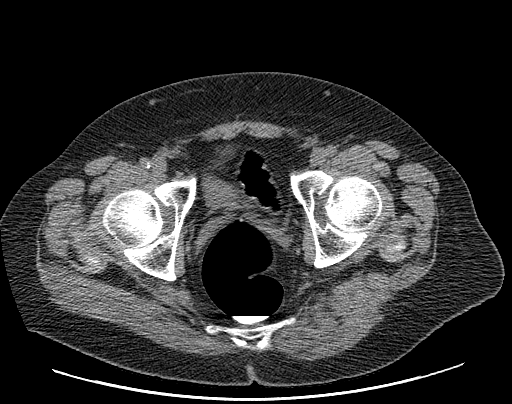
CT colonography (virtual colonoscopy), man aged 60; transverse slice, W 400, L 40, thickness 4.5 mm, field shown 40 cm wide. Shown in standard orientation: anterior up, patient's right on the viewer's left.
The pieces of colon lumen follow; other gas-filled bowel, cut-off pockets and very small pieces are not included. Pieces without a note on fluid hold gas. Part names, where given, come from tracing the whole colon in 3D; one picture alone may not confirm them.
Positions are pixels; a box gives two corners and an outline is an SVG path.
Position: supine, as the fluid layers on the back side.
Height: about 13 cm below the top of the iliac crests. Colon lumen: 2 pieces.
Rectum, near the midline, at x1=203 y1=226 x2=281 y2=322: 3.8 cm wide, about 5% fluid, tagged bright, near 990 HU, up to 7 mm deep, fluid at x1=232 y1=314 x2=268 y2=322. Sigmoid colon, near the midline, at outline M252 159L258 160V167L266 178L264 181L266 182L265 183L267 185L268 190L271 191L272 194L267 199L263 198V196L256 193L254 194L246 182L245 176L247 162Z: 1.4 cm wide.
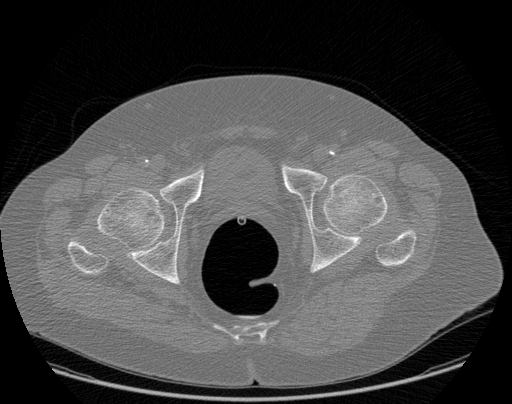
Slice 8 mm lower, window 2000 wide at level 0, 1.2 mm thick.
The open lumen of the colon shows in one place.
Rectum, near the midline, at x1=202 y1=219 x2=277 y2=319: 4.5 cm wide, under 5% fluid, tagged bright, near 270 HU, up to 5 mm deep, fluid at x1=236 y1=314 x2=259 y2=319.
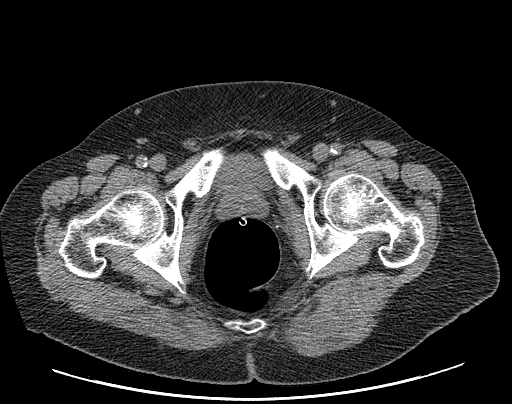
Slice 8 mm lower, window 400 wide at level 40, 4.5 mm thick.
The open lumen of the colon shows in one place.
Rectum, near the midline, at x1=207 y1=219 x2=278 y2=308: 4.7 cm wide.